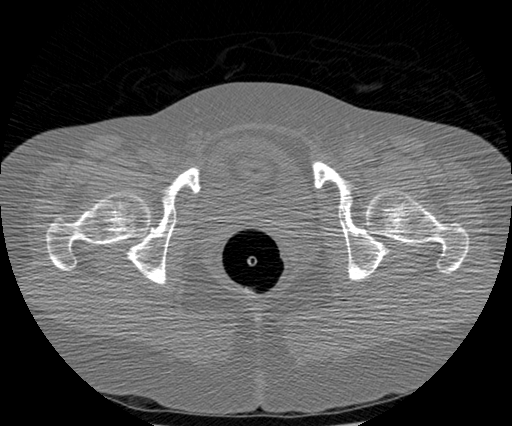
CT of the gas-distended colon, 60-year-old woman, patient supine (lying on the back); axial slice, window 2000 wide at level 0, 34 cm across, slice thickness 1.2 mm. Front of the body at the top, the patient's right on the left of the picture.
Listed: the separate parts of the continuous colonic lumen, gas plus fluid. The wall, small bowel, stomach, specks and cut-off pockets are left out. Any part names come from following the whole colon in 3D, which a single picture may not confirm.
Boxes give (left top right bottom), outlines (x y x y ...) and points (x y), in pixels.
Level: about 15 cm below the iliac crests. The open lumen of the colon shows in one place.
| Part | Side | Place | Width | Content |
| --- | --- | --- | --- | --- |
| rectum | near the midline | (223 231 283 290) | 3.5 cm | gas-filled; some tagged residue lies along the wall |